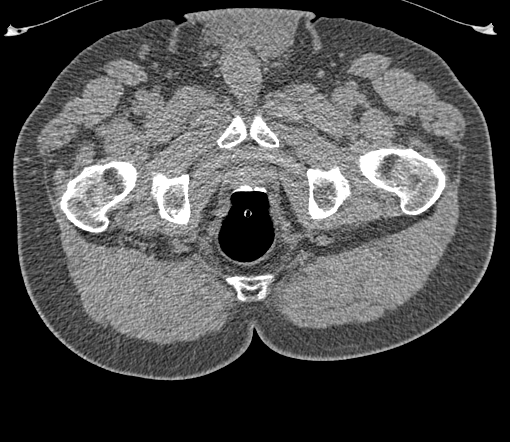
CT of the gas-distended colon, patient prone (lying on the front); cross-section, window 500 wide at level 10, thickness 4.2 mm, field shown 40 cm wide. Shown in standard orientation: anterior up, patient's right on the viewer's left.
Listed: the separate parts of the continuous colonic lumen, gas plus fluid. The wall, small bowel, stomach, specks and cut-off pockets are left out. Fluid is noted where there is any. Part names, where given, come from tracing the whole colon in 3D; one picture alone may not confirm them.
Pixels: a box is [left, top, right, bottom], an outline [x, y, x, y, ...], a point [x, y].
The slice lies about 15 cm below the top of the iliac crests. Colon lumen: one piece.
1. Rectum, near the midline: [220, 188, 272, 260]; 3.6 cm wide; under 5% fluid, contrast-tagged, about 480 HU, up to 4 mm deep, fluid at [237, 188, 258, 192].
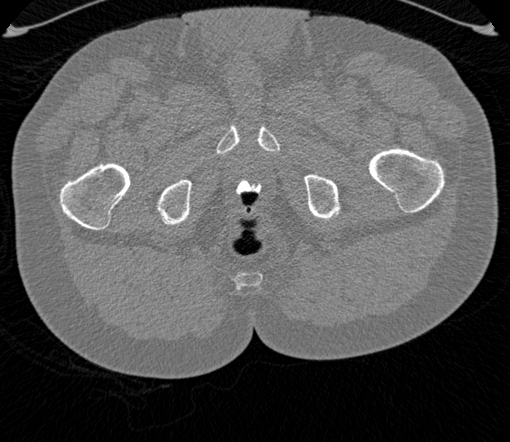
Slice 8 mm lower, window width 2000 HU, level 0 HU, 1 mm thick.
Colon lumen: 2 pieces.
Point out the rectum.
Near the midline, outline [245, 230, 252, 232, 249, 235, 252, 236, 253, 239, 259, 242, 260, 244, 258, 248, 255, 250, 256, 251, 247, 254, 242, 254, 236, 250, 234, 245, 237, 240, 243, 237, 243, 232], 1.4 cm wide; near the midline, [240, 180, 259, 204], 1.3 cm wide, 60% of it is fluid, contrast-tagged, about 1440 HU, up to 12 mm deep, fluid at [240, 180, 259, 194].